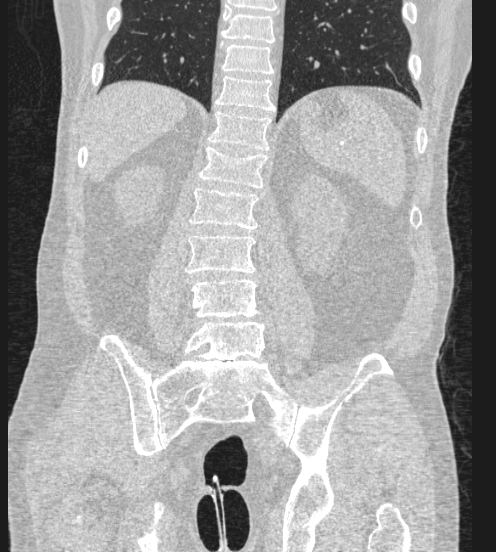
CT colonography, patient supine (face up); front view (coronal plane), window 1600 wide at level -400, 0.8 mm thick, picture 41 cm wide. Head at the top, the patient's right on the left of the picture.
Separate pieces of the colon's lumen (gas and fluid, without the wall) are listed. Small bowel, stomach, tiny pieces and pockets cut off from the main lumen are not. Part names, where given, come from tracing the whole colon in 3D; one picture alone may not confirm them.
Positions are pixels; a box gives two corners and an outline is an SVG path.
3 separate pieces of colon lumen.
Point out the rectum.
x1=197 y1=495 x2=218 y2=550, 1.6 cm wide, filled with gas; near the midline, x1=204 y1=436 x2=246 y2=488, 3.0 cm wide, gas-filled, no fluid; near the midline, x1=222 y1=490 x2=248 y2=550, 1.9 cm wide, no fluid.